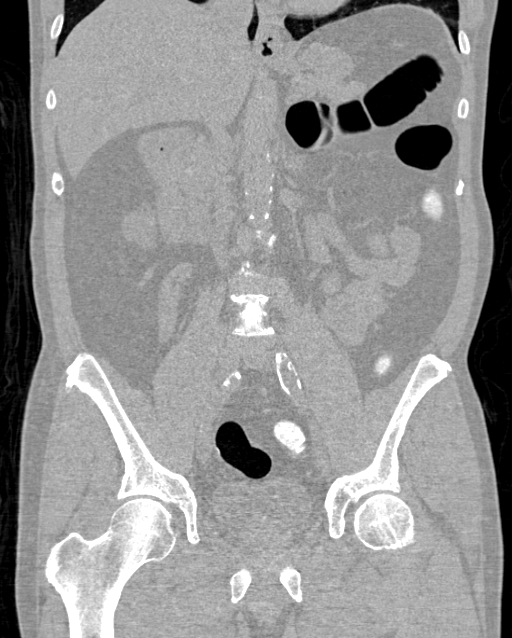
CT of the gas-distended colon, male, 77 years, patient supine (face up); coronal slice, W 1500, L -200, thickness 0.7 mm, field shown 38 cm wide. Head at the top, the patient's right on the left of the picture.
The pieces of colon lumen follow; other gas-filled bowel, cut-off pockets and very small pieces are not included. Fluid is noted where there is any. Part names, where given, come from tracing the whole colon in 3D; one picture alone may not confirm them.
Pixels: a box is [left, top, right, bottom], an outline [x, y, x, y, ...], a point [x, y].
The open lumen of the colon shows in 7 places.
1. Colon, near the midline: outline [226, 422, 234, 422, 238, 425, 249, 445, 261, 450, 268, 456, 270, 466, 264, 475, 249, 476, 222, 456, 216, 436, 219, 428]; 2.2 cm wide.
2. Colon, near the midline: [274, 421, 304, 453]; 1.6 cm wide; filled with fluid, tagged (650 HU).
3. Colon, on the patient's left: [286, 101, 320, 147]; 2.5 cm wide.
4. Colon, on the patient's left: [338, 101, 369, 130]; 1.9 cm wide.
5. Colon, on the patient's left: outline [422, 56, 431, 58, 441, 72, 435, 86, 429, 91, 424, 88, 424, 98, 402, 118, 390, 124, 376, 124, 365, 104, 365, 96, 388, 75]; 3.1 cm wide.
6. Colon, on the patient's left: [396, 125, 451, 168]; 3.1 cm wide.
7. Colon, on the patient's left: [424, 193, 440, 216]; 1.2 cm wide; filled with fluid, tagged (360 HU).